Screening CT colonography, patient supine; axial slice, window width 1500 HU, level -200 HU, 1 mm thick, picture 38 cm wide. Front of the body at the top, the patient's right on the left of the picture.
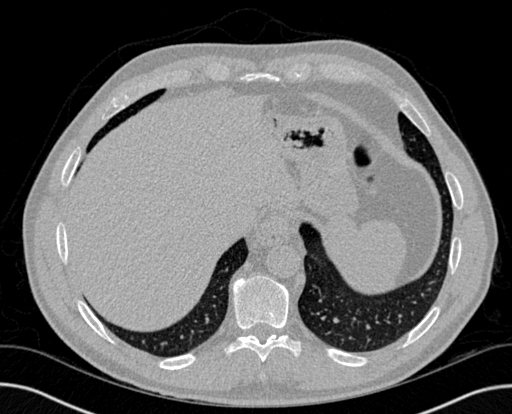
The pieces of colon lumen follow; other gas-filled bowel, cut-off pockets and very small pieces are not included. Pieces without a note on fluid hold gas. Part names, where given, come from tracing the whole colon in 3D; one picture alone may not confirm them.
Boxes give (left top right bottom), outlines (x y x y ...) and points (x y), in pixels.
Height: about 20 cm above the iliac crests. One piece of colon lumen.
Splenic flexure, on the patient's left, at (355 148 368 165): 0.8 cm wide.